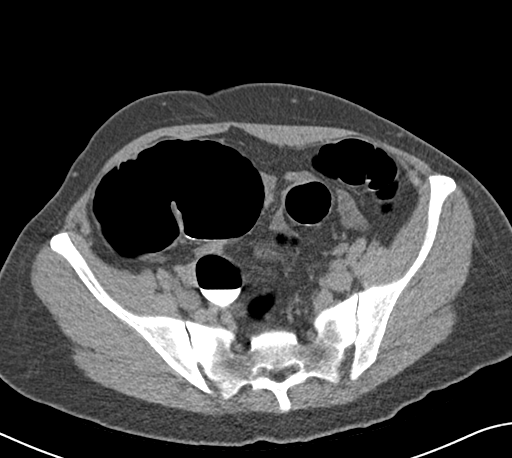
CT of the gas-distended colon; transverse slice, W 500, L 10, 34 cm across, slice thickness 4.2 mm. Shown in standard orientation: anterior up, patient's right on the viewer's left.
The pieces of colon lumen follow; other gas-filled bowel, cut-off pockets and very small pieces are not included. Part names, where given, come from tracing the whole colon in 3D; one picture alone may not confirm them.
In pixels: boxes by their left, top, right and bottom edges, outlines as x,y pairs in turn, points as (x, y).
Patient supine (lying on the back): fluid settles along the back wall.
Height: about 7 cm below the iliac crests. 4 separate pieces of colon lumen.
1. Cecum near the ascending colon, on the patient's right: (l=95, t=141, r=262, b=251); 5.5 cm wide; filled with gas.
2. Sigmoid colon, near the midline: (l=197, t=256, r=239, b=305); 2.6 cm wide; about 35% fluid, contrast-tagged, about 940 HU, up to 13 mm deep, fluid at (l=200, t=286, r=239, b=305).
3. Sigmoid colon, on the patient's left: (l=287, t=183, r=329, b=222); 2.5 cm wide; filled with gas.
4. Sigmoid colon, on the patient's left: (l=319, t=140, r=394, b=187); 2.6 cm wide; no fluid.